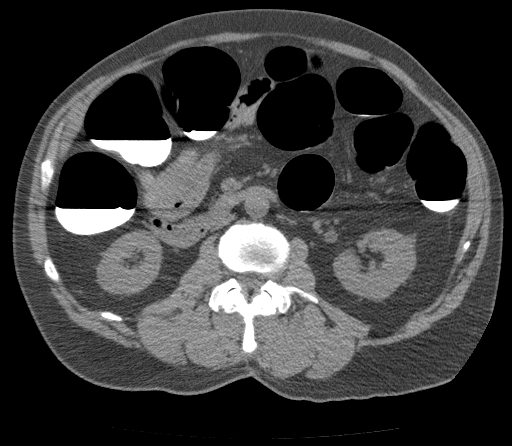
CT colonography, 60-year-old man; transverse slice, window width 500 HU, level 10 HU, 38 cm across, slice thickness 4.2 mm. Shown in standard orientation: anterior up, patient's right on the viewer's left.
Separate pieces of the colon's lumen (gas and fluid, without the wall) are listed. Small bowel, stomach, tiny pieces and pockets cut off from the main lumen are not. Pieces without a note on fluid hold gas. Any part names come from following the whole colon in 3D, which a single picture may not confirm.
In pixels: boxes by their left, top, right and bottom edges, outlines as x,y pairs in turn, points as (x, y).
Patient supine: fluid settles along the posterior wall.
The slice lies about 5 cm above the top of the iliac crests. Colon lumen: 9 pieces.
1. Ascending colon, on the patient's right: (l=57, t=154, r=135, b=234); 5.5 cm wide; 35% of it is fluid, tagged (1140 HU), up to 22 mm deep, fluid at (l=58, t=205, r=133, b=234).
2. Transverse colon, on the patient's right: (l=86, t=75, r=169, b=165); 4.7 cm wide; about 30% fluid, contrast-tagged, about 1160 HU, up to 22 mm deep, fluid at (l=91, t=137, r=169, b=165).
3. Transverse colon, on the patient's right: (l=164, t=48, r=238, b=138); 4.5 cm wide; 5% of it is fluid, tagged (1120 HU), up to 7 mm deep, fluid at (l=187, t=129, r=215, b=138).
4. Sigmoid colon, on the patient's left: (l=258, t=76, r=332, b=148); 4.2 cm wide.
5. Sigmoid colon, near the midline: (l=267, t=48, r=304, b=78); 2.2 cm wide.
6. Sigmoid colon, on the patient's left: (l=279, t=156, r=333, b=208); 3.8 cm wide.
7. Sigmoid colon, on the patient's left: (l=338, t=68, r=400, b=113); 3.2 cm wide.
8. Sigmoid colon, on the patient's left: (l=355, t=115, r=410, b=164); 3.1 cm wide.
9. Descending colon, on the patient's left: (l=408, t=127, r=465, b=210); 3.1 cm wide; about 10% fluid, contrast-tagged, about 1110 HU, up to 11 mm deep, fluid at (l=422, t=196, r=457, b=210).